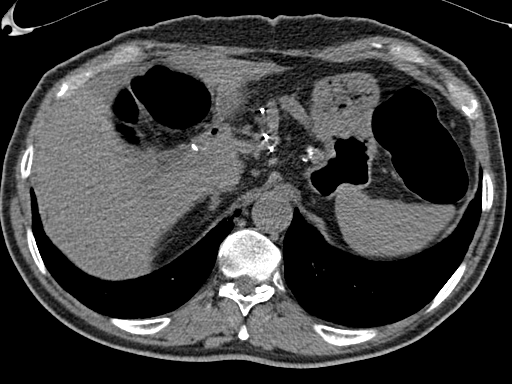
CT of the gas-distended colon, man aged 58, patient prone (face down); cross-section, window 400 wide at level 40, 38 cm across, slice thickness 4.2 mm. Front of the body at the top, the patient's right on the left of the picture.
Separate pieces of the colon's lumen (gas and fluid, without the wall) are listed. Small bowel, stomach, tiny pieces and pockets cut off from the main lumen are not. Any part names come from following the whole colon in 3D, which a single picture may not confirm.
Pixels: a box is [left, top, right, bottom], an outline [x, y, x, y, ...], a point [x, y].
Level: about 16 cm above the iliac crests. 3 separate pieces of colon lumen.
1. Hepatic flexure, on the patient's right: [119, 94, 134, 118]; 1.0 cm wide; no fluid.
2. Transverse colon near the hepatic flexure, on the patient's right: [133, 68, 208, 125]; 3.6 cm wide; no fluid.
3. Left colic (splenic) flexure running into the transverse colon, on the patient's left: outline [406, 89, 415, 90, 430, 101, 435, 121, 460, 155, 466, 185, 463, 193, 452, 201, 435, 201, 411, 189, 394, 164, 392, 152, 375, 135, 377, 111]; 4.6 cm wide; gas-filled, no fluid.